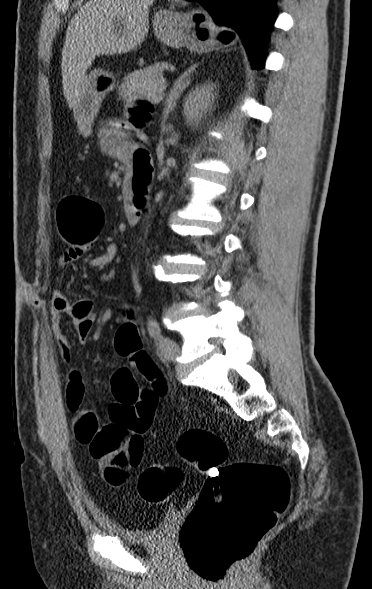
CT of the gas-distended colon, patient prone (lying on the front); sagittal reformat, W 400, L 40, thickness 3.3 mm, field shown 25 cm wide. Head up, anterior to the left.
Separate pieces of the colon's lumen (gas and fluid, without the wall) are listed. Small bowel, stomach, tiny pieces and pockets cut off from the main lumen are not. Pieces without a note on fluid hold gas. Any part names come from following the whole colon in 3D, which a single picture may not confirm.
In pixels: boxes by their left, top, right and bottom edges, outlines as x,y pairs in turn, points as (x, y).
The plane lies 2 cm left of the midline. 4 separate pieces of colon lumen.
Transverse colon at (l=58, t=198, r=102, b=239): 2.7 cm wide. Sigmoid colon at (l=139, t=469, r=165, b=500): 1.7 cm wide. Sigmoid colon at (l=179, t=430, r=226, b=469): 1.9 cm wide. Rectum at outline (243,464,279,470,287,482,287,499,281,510,271,510,275,521,257,538,251,551,233,559,220,576,207,578,189,563,181,532,208,479,218,479,222,469): 4.8 cm wide, gas-filled; some tagged residue lies along the wall.